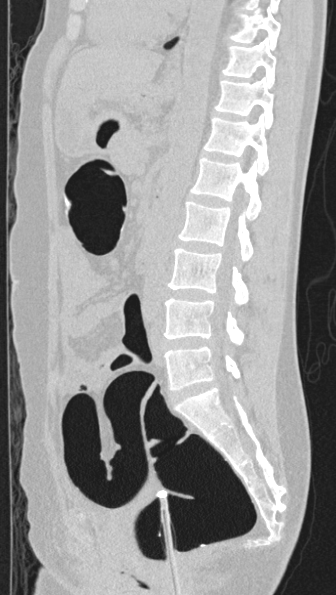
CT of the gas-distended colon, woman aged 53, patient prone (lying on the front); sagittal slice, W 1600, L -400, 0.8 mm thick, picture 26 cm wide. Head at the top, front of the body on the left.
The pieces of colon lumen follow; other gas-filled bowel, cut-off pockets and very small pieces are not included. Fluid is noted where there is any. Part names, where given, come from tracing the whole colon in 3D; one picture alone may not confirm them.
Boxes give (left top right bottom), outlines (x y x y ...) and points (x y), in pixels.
The plane lies in the midline. 4 separate pieces of colon lumen.
Sigmoid colon at outline (135 371 153 376 140 398 138 411 147 471 129 500 108 507 86 496 69 474 64 455 63 415 75 395 83 393 93 400 99 459 104 463 105 478 111 480 110 461 122 447 115 439 104 396 115 379): 2.8 cm wide. Transverse colon at (65 160 125 254): 4.1 cm wide, under 5% fluid, tagged (350 HU), up to 4 mm deep, fluid at (66 201 70 213). Rectum at (136 499 164 558): 1.8 cm wide. Stretch from the rectum to the sigmoid colon at outline (158 385 169 413 186 428 174 444 180 444 191 434 198 435 241 482 255 512 255 521 247 532 187 550 176 548 168 496 195 498 166 487 155 469 158 457 151 454 151 449 162 440 147 438 144 416 147 402): 4.6 cm wide, gas-filled; some tagged residue lies along the wall.